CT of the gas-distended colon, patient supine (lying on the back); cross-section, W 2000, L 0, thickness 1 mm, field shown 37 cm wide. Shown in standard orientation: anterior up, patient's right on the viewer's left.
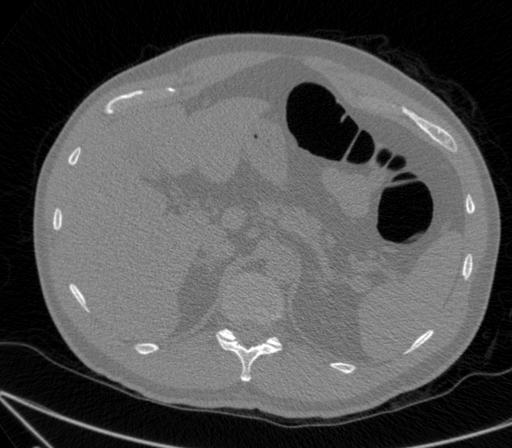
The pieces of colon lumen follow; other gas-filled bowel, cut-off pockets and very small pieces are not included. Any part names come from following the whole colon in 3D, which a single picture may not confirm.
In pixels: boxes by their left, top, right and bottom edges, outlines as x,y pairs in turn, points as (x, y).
The slice lies about 18 cm above the iliac crests. 5 separate pieces of colon lumen.
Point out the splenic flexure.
Splenic flexure running into the transverse colon, on the patient's left, outline (362,131,367,133,372,141,373,149,371,155,366,160,360,162,349,160,349,154), 1.4 cm wide, no fluid; on the patient's left, (l=378, t=150, r=389, b=163), 0.7 cm wide, gas-filled, no fluid; on the patient's left, (l=388, t=157, r=404, b=168), 0.7 cm wide, filled with gas.
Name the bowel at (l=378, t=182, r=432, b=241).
Descending colon near the splenic flexure, 3.6 cm wide, gas only.
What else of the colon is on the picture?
Transverse colon near the splenic flexure, on the patient's left, (l=287, t=84, r=357, b=159), 3.8 cm wide, filled with gas.